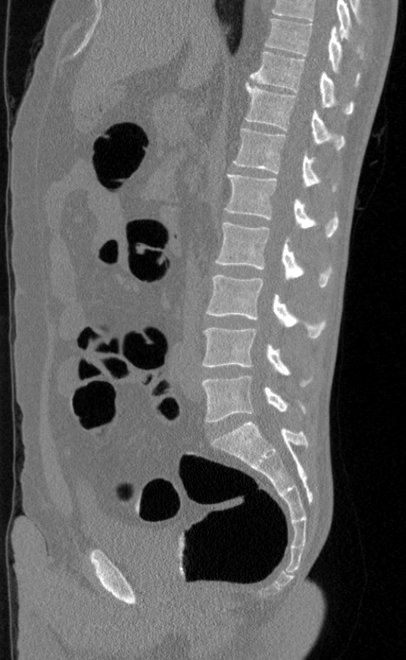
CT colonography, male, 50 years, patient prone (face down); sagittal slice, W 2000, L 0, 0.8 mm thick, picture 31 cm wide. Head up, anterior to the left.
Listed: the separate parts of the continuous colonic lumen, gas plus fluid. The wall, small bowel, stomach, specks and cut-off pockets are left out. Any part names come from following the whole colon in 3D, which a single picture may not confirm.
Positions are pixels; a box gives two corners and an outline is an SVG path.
The plane lies in the midline. 4 separate pieces of colon lumen.
Sigmoid colon at x1=73 y1=381 x2=114 y2=428: 2.9 cm wide, no fluid. Transverse colon at x1=93 y1=123 x2=147 y2=188: 3.1 cm wide, gas-filled, no fluid. Sigmoid colon at x1=140 y1=479 x2=179 y2=520: 2.7 cm wide, gas-filled; some tagged residue lies along the wall. Rectum at x1=178 y1=455 x2=286 y2=583: 5.7 cm wide, under 5% fluid, tagged bright, near 360 HU, up to 5 mm deep, fluid at x1=179 y1=534 x2=186 y2=541 and x1=178 y1=546 x2=184 y2=555.